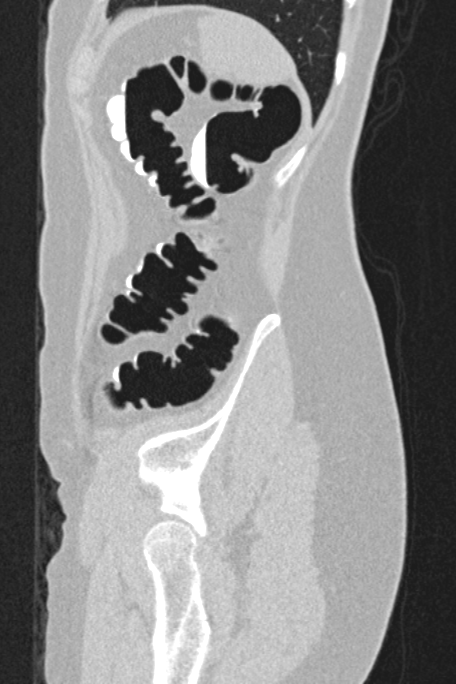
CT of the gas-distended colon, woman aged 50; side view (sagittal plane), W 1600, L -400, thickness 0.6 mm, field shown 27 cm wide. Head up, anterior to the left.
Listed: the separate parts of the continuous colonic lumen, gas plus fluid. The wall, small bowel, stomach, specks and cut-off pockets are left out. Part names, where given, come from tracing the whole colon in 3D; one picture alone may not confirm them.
Boxes give (left top right bottom), outlines (x y x y ...) and points (x y), in pixels.
The fluid lies against the front wall of the bowel, so the patient is prone (lying on the front).
The plane lies 11 cm left of the midline. 10 separate pieces of colon lumen.
| Part | Place | Width | Content |
| --- | --- | --- | --- |
| transverse colon | (102 325 125 343) | 0.8 cm | no fluid |
| splenic flexure running into the transverse colon | outline (157 66 165 67 183 97 169 115 153 108 149 116 161 123 165 132 170 132 173 140 169 146 181 149 174 163 185 162 181 175 190 176 182 186 203 190 189 202 174 207 170 202 172 195 162 194 159 184 150 182 153 175 159 175 157 170 136 170 136 161 143 161 145 156 125 156 122 142 112 134 113 123 107 111 111 98 123 93 123 82 127 85 140 71) | 2.4 cm | fluid fills about 15%, tagged bright, near 1090 HU, fluid at (107 81 131 159), (136 160 144 172) and (150 175 157 185) |
| transverse colon | outline (177 233 183 233 195 250 215 263 214 269 198 266 202 279 185 277 196 288 193 293 181 294 185 312 178 313 167 306 165 312 171 318 158 318 165 325 164 331 148 328 132 332 111 320 117 296 135 303 132 292 143 295 133 286 133 279 140 273 138 263 144 262 148 254 156 255 167 268 174 267 169 258 157 253 156 247 162 240 175 246) | 2.4 cm | about 5% fluid, contrast-tagged, about 390 HU, fluid at (156 240 171 256) and (137 261 144 271) |
| junction of the sigmoid and descending colon | outline (206 318 221 321 236 333 237 340 223 369 206 369 213 380 202 395 181 404 167 400 163 406 155 407 143 396 138 399 140 407 131 400 125 400 123 406 114 402 110 388 116 392 122 388 120 369 124 363 138 370 139 355 156 352 162 363 169 358 174 369 182 361 176 353 179 345 188 350 194 347 187 337 210 336 201 327) | 2.3 cm | gas, with bright residue at its wall |
| splenic flexure | (171 56 183 77) | 0.7 cm | gas-filled, no fluid |
| transverse colon | (186 198 214 216) | 0.8 cm | gas only |
| splenic flexure | (188 61 205 92) | 0.9 cm | gas only |
| descending colon | outline (277 86 287 87 299 104 299 125 292 136 262 161 232 152 229 156 237 165 236 170 248 177 244 185 232 192 220 192 216 182 203 185 191 168 192 147 199 132 220 113 251 111 256 119 263 107 259 98 264 89) | 2.4 cm | 10% of it is fluid, tagged bright, near 1090 HU, up to 11 mm deep, fluid at (191 127 208 185) |
| descending colon running into the splenic flexure | (211 81 231 99) | 1.0 cm | no fluid |
| descending colon near the splenic flexure | (237 86 251 100) | 0.7 cm | gas-filled, no fluid |